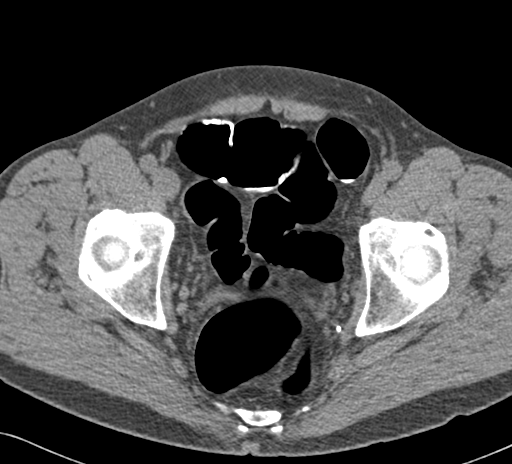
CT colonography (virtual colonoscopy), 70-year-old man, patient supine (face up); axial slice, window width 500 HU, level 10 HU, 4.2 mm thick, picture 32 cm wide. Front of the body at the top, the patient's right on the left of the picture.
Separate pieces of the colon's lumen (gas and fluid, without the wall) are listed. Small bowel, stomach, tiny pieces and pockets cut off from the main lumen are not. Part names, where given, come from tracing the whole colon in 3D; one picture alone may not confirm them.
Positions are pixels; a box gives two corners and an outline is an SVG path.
The slice lies about 14 cm below the iliac crests. Colon lumen: 6 pieces.
1. Colon, near the midline: x1=180 y1=119 x2=301 y2=190; 3.6 cm wide; under 5% fluid, tagged (370 HU), up to 4 mm deep, fluid at x1=244 y1=185 x2=272 y2=190.
2. Colon, near the midline: outline M210 181L237 204L240 230L237 243L243 246L239 256L247 257L249 261L247 267L232 281L221 276L212 260V256L221 247L211 248L209 242L210 232L222 216L216 214L206 222L198 223L186 201L192 188Z; 2.1 cm wide; no fluid.
3. Colon, near the midline: x1=196 y1=303 x2=296 y2=390; 4.3 cm wide; no fluid.
4. Colon, on the patient's left: outline M307 147L318 157L334 196L322 216L295 220L280 237L294 232L297 236L310 233L336 239L341 246L340 269L333 279L268 260L249 244L254 208L260 199L277 196L290 205L295 203L280 187L301 171Z; 2.5 cm wide; gas-filled, no fluid.
5. Colon, near the midline: x1=289 y1=373 x2=304 y2=389; 0.7 cm wide; gas only.
6. Colon, on the patient's left: x1=317 y1=120 x2=367 y2=177; 2.5 cm wide; filled with gas.